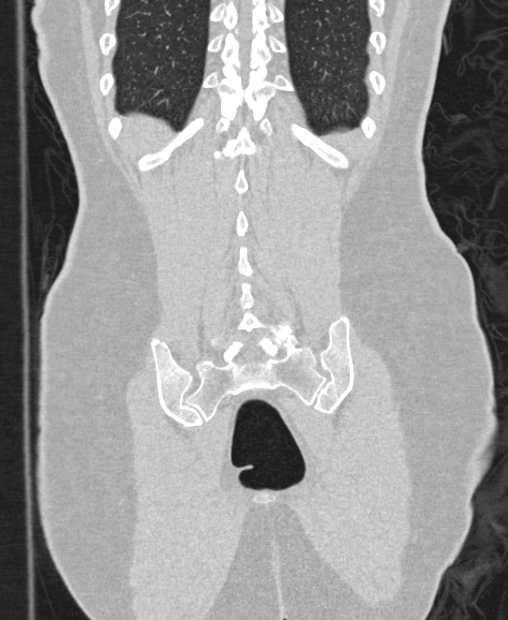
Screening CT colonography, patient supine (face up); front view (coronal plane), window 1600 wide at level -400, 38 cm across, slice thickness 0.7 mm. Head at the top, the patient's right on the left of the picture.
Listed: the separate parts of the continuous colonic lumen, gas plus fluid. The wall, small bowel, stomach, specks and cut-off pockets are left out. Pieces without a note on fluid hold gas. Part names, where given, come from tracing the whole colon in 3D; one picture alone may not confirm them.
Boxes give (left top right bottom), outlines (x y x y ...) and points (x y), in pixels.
The open lumen of the colon shows in one place.
1. Rectum near the sigmoid colon, near the midline: (232 400 304 489); 4.0 cm wide.